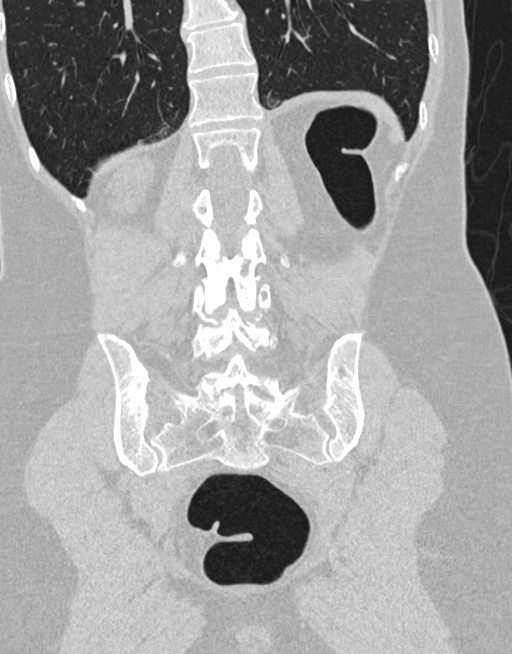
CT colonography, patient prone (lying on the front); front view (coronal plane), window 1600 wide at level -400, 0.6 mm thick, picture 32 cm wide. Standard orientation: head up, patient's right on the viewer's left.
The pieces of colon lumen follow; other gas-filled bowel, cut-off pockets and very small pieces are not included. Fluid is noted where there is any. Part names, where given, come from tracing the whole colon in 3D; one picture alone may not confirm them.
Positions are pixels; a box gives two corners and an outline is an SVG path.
2 separate pieces of colon lumen.
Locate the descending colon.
On the patient's left, x1=306 y1=106 x2=375 y2=227, 2.9 cm wide.
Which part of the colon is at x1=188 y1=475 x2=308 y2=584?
Rectum near the sigmoid colon, 3.5 cm wide.